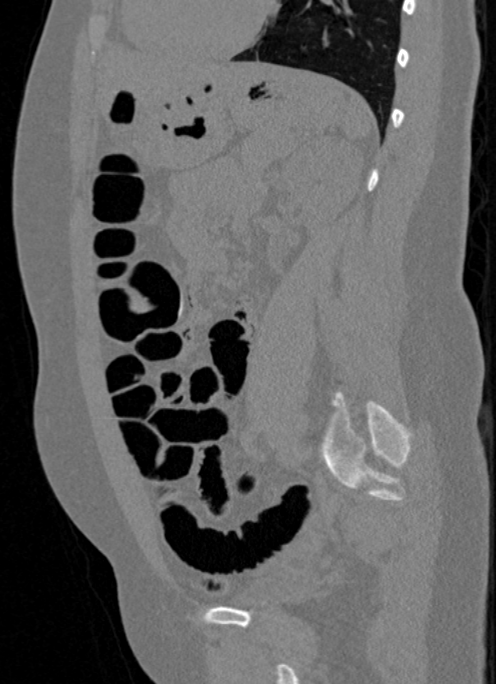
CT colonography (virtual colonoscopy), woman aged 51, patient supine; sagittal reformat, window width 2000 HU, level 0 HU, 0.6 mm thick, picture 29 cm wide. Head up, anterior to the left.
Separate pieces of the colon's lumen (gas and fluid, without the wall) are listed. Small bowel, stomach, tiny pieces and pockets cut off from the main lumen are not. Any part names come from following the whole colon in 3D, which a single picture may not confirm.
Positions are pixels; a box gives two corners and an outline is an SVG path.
The plane lies 5 cm left of the midline. 6 separate pieces of colon lumen.
1. Transverse colon: x1=93 y1=175 x2=143 y2=222; 2.7 cm wide; gas-filled, no fluid.
2. Transverse colon: x1=94 y1=229 x2=134 y2=257; 1.6 cm wide; gas only.
3. Transverse colon: x1=98 y1=262 x2=125 y2=278; 0.9 cm wide; gas only.
4. Transverse colon near the right colic (hepatic) flexure: x1=100 y1=154 x2=136 y2=172; 0.9 cm wide; filled with gas.
5. Transverse colon: outline M141 262L156 263L169 274L178 289V301L181 302L182 298V313L166 327H147L130 340L118 339L110 335L102 323L100 296L109 289L117 288L126 295L130 313L145 314L156 309L148 296L130 283L136 266Z; 1.9 cm wide; under 5% fluid, tagged (330 HU), up to 4 mm deep, fluid at x1=177 y1=298 x2=183 y2=316.
6. Sigmoid colon: outline M293 486L306 489L308 507L300 525L290 540L280 544L279 549H272L271 555L264 556L262 561L257 560L254 567L202 571L181 559L165 537L161 513L179 505L193 517L200 530L211 528L224 537L234 531L242 539L243 524L258 523L259 515L280 505Z; 2.4 cm wide; no fluid.